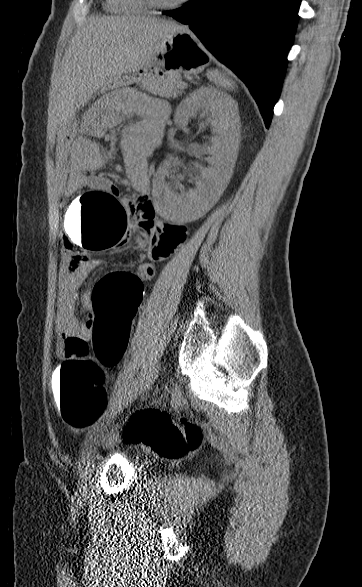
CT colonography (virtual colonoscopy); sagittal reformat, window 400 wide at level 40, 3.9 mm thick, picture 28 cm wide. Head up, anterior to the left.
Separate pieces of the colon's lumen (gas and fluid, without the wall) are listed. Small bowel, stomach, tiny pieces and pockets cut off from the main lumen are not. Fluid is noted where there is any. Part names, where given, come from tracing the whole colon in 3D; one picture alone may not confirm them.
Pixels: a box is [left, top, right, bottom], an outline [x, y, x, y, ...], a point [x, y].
Patient prone (face down): fluid settles along the anterior wall.
The plane lies 4 cm left of the midline. 5 separate pieces of colon lumen.
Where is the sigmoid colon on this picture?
[52, 362, 105, 424], 3.1 cm wide, fluid fills about 10%, tagged bright, near 770 HU, up to 8 mm deep, fluid at [52, 367, 61, 407]; [93, 274, 142, 364], 3.5 cm wide; outline [147, 411, 157, 411, 159, 415, 160, 413, 167, 415, 170, 424, 180, 434, 186, 449, 185, 452, 179, 455, 165, 455, 143, 440, 142, 436, 137, 437, 133, 429, 134, 423, 132, 422, 140, 413, 143, 414], 2.4 cm wide; [187, 426, 197, 448], 0.7 cm wide.
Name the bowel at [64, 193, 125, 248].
Transverse colon, 4.3 cm wide, 25% of it is fluid, tagged (720 HU), up to 16 mm deep, fluid at [64, 197, 83, 245].